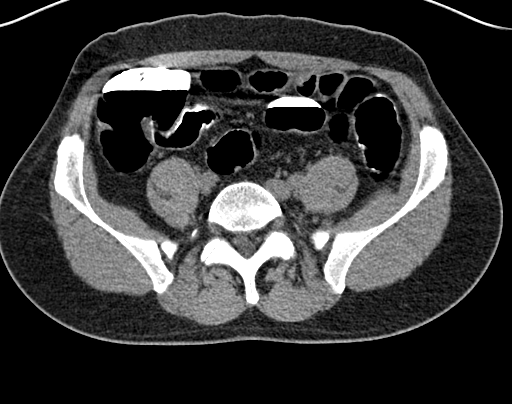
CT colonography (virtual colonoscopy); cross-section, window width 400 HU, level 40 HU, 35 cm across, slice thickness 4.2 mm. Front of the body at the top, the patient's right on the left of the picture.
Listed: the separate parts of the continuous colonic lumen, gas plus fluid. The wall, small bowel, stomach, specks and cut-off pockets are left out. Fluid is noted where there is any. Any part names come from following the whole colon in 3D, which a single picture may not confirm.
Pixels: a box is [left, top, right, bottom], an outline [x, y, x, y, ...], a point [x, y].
Position: prone (face down), as the fluid layers on the anterior side.
Height: about 3 cm below the iliac crests. 4 separate pieces of colon lumen.
| Part | Side | Place | Width | Content |
| --- | --- | --- | --- | --- |
| cecum near the ascending colon | on the patient's right | outline [146, 68, 184, 71, 187, 88, 180, 94, 184, 98, 182, 105, 168, 126, 161, 123, 159, 113, 148, 112, 138, 119, 139, 137, 150, 149, 138, 166, 120, 169, 106, 154, 109, 149, 102, 138, 104, 133, 123, 131, 99, 116, 100, 102, 106, 105, 110, 100, 104, 88, 111, 79, 125, 71] | 3.2 cm | about 30% fluid, tagged bright, near 1170 HU, up to 19 mm deep, fluid at [104, 68, 187, 94] |
| sigmoid colon | near the midline | [209, 131, 251, 172] | 2.0 cm | gas |
| sigmoid colon | on the patient's left | [268, 98, 323, 129] | 2.1 cm | 30% of it is fluid, tagged bright, near 1170 HU, up to 8 mm deep, fluid at [269, 98, 319, 109] |
| sigmoid-descending junction | on the patient's left | [357, 95, 398, 169] | 2.6 cm | gas-filled; some tagged residue lies along the wall |